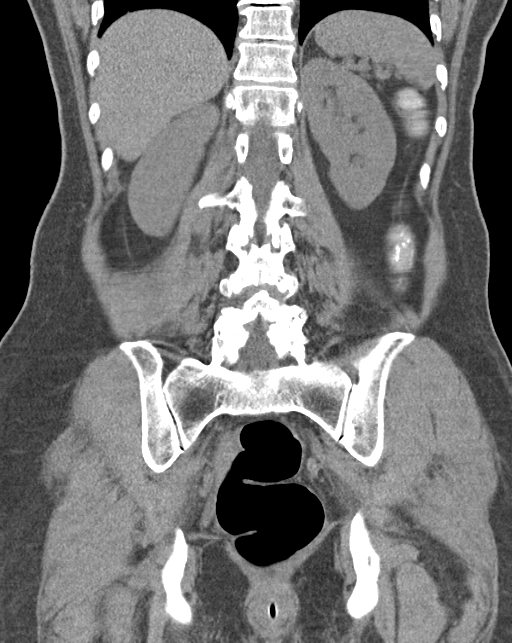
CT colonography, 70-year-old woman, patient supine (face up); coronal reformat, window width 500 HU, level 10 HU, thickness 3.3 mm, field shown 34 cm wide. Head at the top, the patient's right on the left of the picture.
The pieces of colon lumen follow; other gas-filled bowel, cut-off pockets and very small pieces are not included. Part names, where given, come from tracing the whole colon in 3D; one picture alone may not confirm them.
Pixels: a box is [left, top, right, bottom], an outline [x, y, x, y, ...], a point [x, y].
Colon lumen: 4 pieces.
1. Rectum, near the midline: [217, 476, 322, 562]; 4.1 cm wide; gas-filled, no fluid.
2. Rectosigmoid region, near the midline: [233, 422, 299, 480]; 3.4 cm wide; gas only.
3. Descending colon, on the patient's left: [389, 231, 413, 269]; 1.4 cm wide; fluid-filled, almost no gas, about 170 HU.
4. Descending colon near the left colic (splenic) flexure, on the patient's left: [409, 118, 424, 133]; 0.8 cm wide; fluid-filled, almost no gas, about 120 HU.